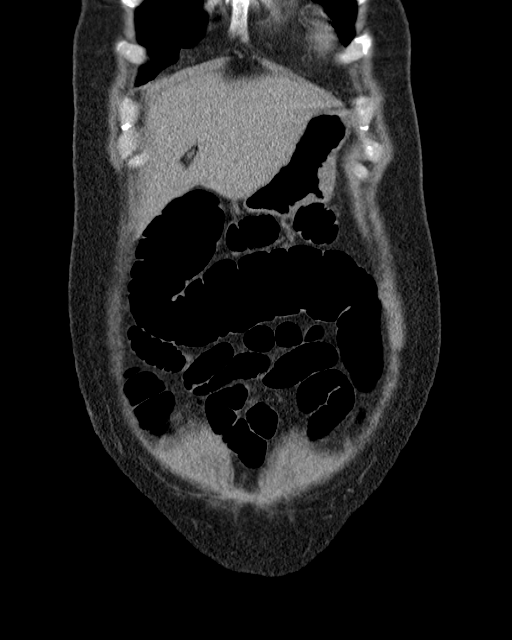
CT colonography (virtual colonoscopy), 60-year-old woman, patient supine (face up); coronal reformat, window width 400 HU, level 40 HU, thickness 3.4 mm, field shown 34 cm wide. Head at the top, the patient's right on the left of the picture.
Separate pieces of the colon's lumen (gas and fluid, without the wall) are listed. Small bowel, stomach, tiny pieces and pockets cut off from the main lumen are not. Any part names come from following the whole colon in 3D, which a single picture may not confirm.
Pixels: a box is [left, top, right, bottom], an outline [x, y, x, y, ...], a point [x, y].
The open lumen of the colon shows in 3 places.
1. Cecum, on the patient's right: outline [143, 373, 150, 374, 155, 382, 159, 382, 161, 388, 160, 390, 149, 394, 148, 396, 135, 402, 127, 390, 128, 381, 134, 378, 136, 375]; 1.5 cm wide; no fluid.
2. Transverse colon near the right colic (hepatic) flexure, across the midline: outline [192, 192, 212, 197, 222, 214, 221, 228, 206, 263, 182, 278, 168, 301, 185, 298, 197, 280, 204, 286, 206, 273, 219, 262, 233, 262, 239, 272, 247, 256, 282, 249, 287, 254, 295, 247, 312, 248, 322, 259, 326, 252, 344, 254, 373, 284, 379, 348, 374, 378, 357, 384, 339, 345, 339, 319, 354, 302, 333, 320, 300, 305, 195, 345, 140, 326, 130, 289, 135, 265, 146, 260, 138, 249, 153, 221]; 4.3 cm wide; gas-filled, no fluid.
3. Cecum, on the patient's right: outline [164, 393, 168, 393, 171, 397, 167, 411, 153, 423, 146, 425, 139, 415, 138, 407]; 1.4 cm wide; filled with gas.